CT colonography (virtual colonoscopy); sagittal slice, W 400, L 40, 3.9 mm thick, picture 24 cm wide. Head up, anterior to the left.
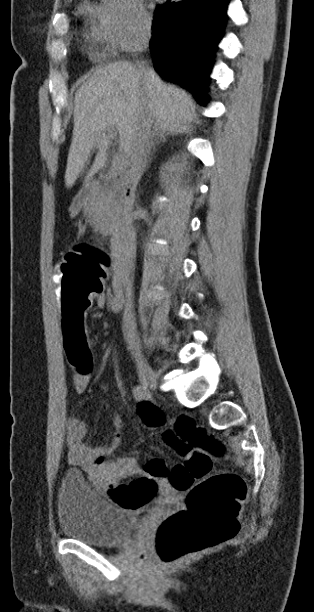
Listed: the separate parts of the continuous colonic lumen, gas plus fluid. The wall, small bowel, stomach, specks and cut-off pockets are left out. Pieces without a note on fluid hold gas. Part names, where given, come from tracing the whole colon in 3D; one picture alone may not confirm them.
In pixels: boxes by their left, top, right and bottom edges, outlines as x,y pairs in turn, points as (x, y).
Position: prone, as the fluid layers on the anterior side.
The plane lies 3 cm right of the midline. The open lumen of the colon shows in 3 places.
1. Transverse colon: outline (82,249,97,252,106,259,106,263,95,260,103,272,103,274,98,273,96,275,101,290,93,289,86,294,85,299,88,304,81,311,82,333,90,358,90,364,85,370,82,370,86,368,84,366,70,361,64,344,63,318,53,315,53,307,56,305,55,288,57,285,53,276,58,272,55,268,58,265,68,264,70,261,66,257,70,254,79,257,86,256,87,254); 2.8 cm wide; 10% of it is fluid, about 110 HU, up to 9 mm deep, fluid at (l=53, t=266, r=63, b=317).
2. Rectum near the sigmoid colon: outline (224,475,238,477,245,488,242,497,234,495,230,498,238,505,234,516,237,530,206,546,164,558,158,549,161,527,174,516,190,510,188,497,194,489,213,477); 3.6 cm wide.
3. Sigmoid colon: outline (180,419,189,420,192,423,193,430,200,430,202,432,203,437,199,443,193,443,188,436,186,437,178,430,177,424); 1.2 cm wide.